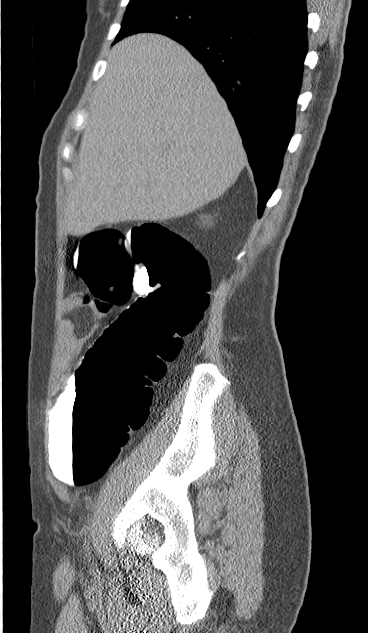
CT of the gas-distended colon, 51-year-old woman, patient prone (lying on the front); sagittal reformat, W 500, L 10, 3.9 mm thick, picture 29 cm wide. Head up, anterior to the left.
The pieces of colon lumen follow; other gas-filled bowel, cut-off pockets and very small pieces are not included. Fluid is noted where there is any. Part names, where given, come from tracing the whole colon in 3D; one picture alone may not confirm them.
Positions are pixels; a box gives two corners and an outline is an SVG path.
The plane lies 8 cm right of the midline. The open lumen of the colon shows in 2 places.
Stretch from the ascending colon to the cecum at outline M144 224L168 230L200 255L208 273V289L202 292L207 295V303L190 330L171 334L181 341L172 359L154 354L165 367L163 374L157 379L142 375L150 382L142 386L151 390L144 421L136 428L126 424L128 429L122 431L126 440L98 476L69 482L58 477L50 465L51 412L88 351L124 311L140 298H147L136 290L155 292L163 286L159 281H149L148 286L134 285L137 272L147 266L142 260L135 261L132 230Z: 5.8 cm wide, fluid fills about 15%, tagged bright, near 1750 HU, up to 23 mm deep, fluid at x1=134 y1=267 x2=150 y2=286, x1=136 y1=290 x2=153 y2=294 and x1=49 y1=374 x2=78 y2=482. Right colic (hepatic) flexure at x1=74 y1=230 x2=132 y2=302: 3.6 cm wide, 5% of it is fluid, tagged bright, near 480 HU, up to 9 mm deep, fluid at x1=74 y1=250 x2=84 y2=266.